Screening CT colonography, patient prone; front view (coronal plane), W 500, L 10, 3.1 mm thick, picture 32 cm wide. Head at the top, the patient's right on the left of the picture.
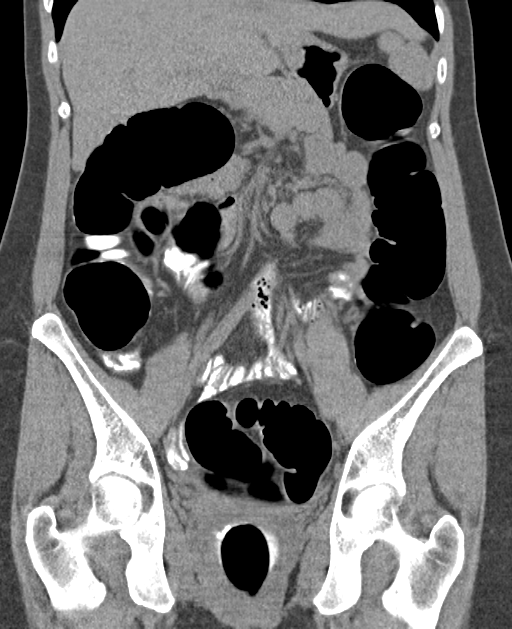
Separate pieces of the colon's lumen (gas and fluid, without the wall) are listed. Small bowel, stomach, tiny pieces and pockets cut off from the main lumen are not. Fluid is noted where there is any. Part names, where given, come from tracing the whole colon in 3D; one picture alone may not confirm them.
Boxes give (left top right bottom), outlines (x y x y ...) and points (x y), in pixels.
Colon lumen: 12 pieces.
| Part | Side | Place | Width | Content |
| --- | --- | --- | --- | --- |
| ascending colon | on the patient's right | (65 263 148 349) | 4.2 cm | gas |
| hepatic flexure running into the ascending colon | on the patient's right | outline (191 104 216 110 230 126 233 145 225 161 212 171 177 184 159 182 154 192 141 198 116 190 131 204 124 226 112 232 83 231 77 223 75 195 94 152 115 128 127 128 129 120 140 113 168 113 171 109 180 112) | 4.4 cm | gas |
| ascending colon | on the patient's right | (87 235 116 249) | 0.8 cm | fluid-filled, almost no gas, tagged (1290 HU) |
| upper cecum or lowest ascending colon | on the patient's right | (144 211 162 231) | 0.9 cm | gas |
| cecum | on the patient's right | (177 204 218 250) | 2.2 cm | gas |
| sigmoid colon | near the midline | outline (215 402 222 405 223 416 230 421 229 432 243 434 259 451 258 466 246 477 238 472 226 472 201 463 190 448 186 433 190 413 198 405) | 2.7 cm | gas |
| rectum | near the midline | (223 527 267 589) | 2.7 cm | gas, with bright residue at its wall |
| sigmoid colon | near the midline | (237 400 256 425) | 1.2 cm | gas |
| sigmoid colon | near the midline | outline (266 400 270 400 275 409 281 402 289 409 300 405 315 421 320 421 328 433 328 459 316 477 312 492 304 500 290 497 286 487 287 475 298 474 296 467 281 463 265 443 263 431 267 425 260 417) | 3.3 cm | gas |
| descending colon running into the left colic (splenic) flexure | on the patient's left | (343 65 420 138) | 4.0 cm | gas |
| sigmoid-descending junction | on the patient's left | (356 311 433 382) | 3.7 cm | gas |
| transverse colon near the left colic (splenic) flexure | on the patient's left | (366 144 444 301) | 3.7 cm | gas |